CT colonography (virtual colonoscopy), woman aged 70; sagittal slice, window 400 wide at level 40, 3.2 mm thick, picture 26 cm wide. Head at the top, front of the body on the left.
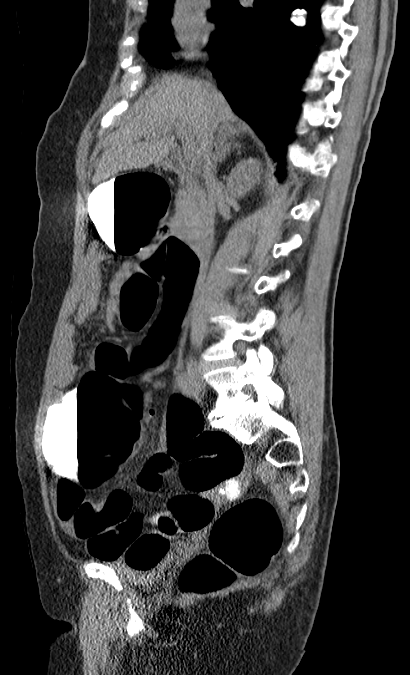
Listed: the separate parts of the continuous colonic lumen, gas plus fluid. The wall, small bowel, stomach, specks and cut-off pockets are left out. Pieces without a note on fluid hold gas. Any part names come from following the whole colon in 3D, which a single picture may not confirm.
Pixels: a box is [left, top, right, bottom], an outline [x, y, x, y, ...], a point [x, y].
The fluid lies against the anterior wall of the bowel, so the patient is prone (face down).
The plane lies 2 cm right of the midline. 5 separate pieces of colon lumen.
Loop of colon at outline [91, 372, 113, 381, 110, 394, 135, 418, 138, 429, 126, 456, 116, 450, 98, 451, 81, 462, 106, 463, 110, 470, 94, 485, 86, 485, 80, 478, 63, 475, 51, 466, 44, 454, 43, 437, 49, 407, 61, 401]: 4.3 cm wide, 35% of it is fluid, contrast-tagged, about 880 HU, up to 25 mm deep, fluid at [43, 387, 81, 478]. Loop of colon at [88, 173, 168, 253]: 4.0 cm wide, 30% of it is fluid, contrast-tagged, about 850 HU, up to 21 mm deep, fluid at [88, 178, 119, 251]. Loop of colon at [125, 386, 139, 409]: 0.7 cm wide. Rectum at [182, 557, 233, 591]: 2.0 cm wide. Loop of colon at [210, 499, 280, 573]: 3.9 cm wide.